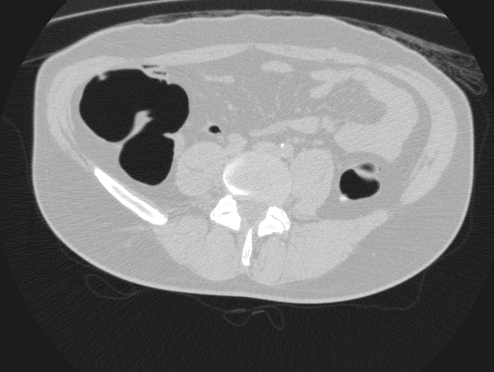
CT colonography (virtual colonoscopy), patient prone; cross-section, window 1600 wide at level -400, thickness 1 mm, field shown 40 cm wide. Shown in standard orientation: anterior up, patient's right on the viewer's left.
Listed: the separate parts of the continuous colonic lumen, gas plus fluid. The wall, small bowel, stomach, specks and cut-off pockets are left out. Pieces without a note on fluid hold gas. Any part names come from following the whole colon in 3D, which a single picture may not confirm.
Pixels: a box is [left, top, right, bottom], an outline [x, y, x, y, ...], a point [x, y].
Level: about 1 cm below the iliac crests. The open lumen of the colon shows in 2 places.
| Part | Side | Place | Width |
| --- | --- | --- | --- |
| cecum near the ascending colon | on the patient's right | outline [129, 69, 176, 85, 187, 98, 187, 114, 181, 125, 175, 131, 162, 133, 172, 140, 172, 155, 166, 175, 154, 184, 132, 177, 120, 163, 124, 145, 153, 119, 148, 109, 136, 111, 127, 134, 113, 141, 96, 133, 80, 111, 84, 90, 95, 77, 102, 81, 109, 72] | 4.4 cm |
| descending colon near the sigmoid colon | on the patient's left | outline [349, 170, 352, 170, 358, 177, 364, 181, 376, 182, 377, 187, 375, 191, 369, 195, 361, 197, 349, 197, 341, 190, 340, 186, 342, 175] | 1.8 cm |
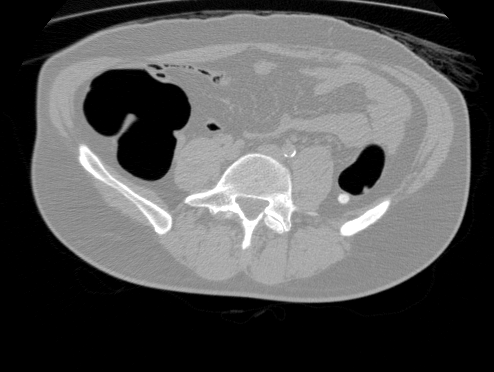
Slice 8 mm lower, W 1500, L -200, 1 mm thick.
2 separate pieces of colon lumen.
| Part | Side | Place | Width | Content |
| --- | --- | --- | --- | --- |
| cecum near the ascending colon | on the patient's right | outline [125, 64, 135, 64, 156, 81, 177, 86, 190, 108, 184, 125, 171, 132, 175, 144, 170, 164, 156, 179, 137, 176, 118, 160, 118, 141, 138, 119, 134, 113, 128, 112, 117, 131, 110, 135, 97, 131, 85, 114, 84, 103, 93, 80] | 4.3 cm | a trace of fluid |
| sigmoid-descending junction | on the patient's left | outline [370, 146, 379, 147, 383, 153, 383, 164, 379, 176, 371, 186, 364, 185, 359, 193, 351, 193, 340, 186, 339, 177] | 2.2 cm | gas |
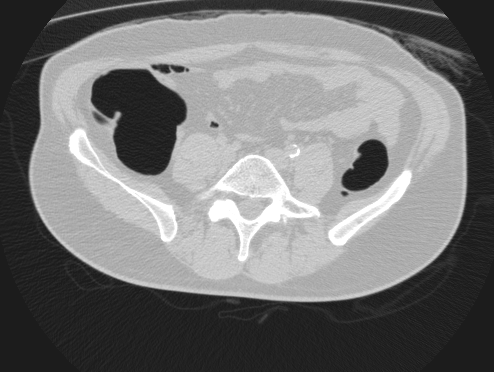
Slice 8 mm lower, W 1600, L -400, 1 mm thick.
The open lumen of the colon shows in 2 places.
| Part | Side | Place | Width | Content |
| --- | --- | --- | --- | --- |
| cecum | on the patient's right | outline [127, 63, 144, 68, 185, 106, 184, 118, 175, 126, 168, 162, 155, 174, 137, 171, 119, 158, 114, 135, 122, 113, 115, 110, 110, 117, 91, 99, 95, 81] | 4.7 cm | a little fluid, untagged (-10 HU), up to 6 mm deep, fluid at [117, 63, 144, 69] |
| sigmoid-descending junction | on the patient's left | outline [369, 140, 378, 141, 385, 148, 387, 161, 385, 170, 377, 180, 368, 186, 361, 189, 349, 189, 343, 184, 343, 176, 348, 170, 354, 169, 354, 162, 362, 155, 358, 149] | 2.3 cm | gas |